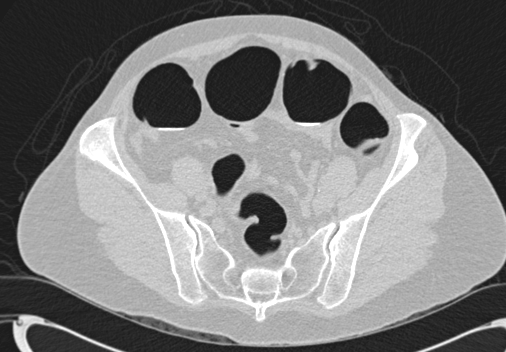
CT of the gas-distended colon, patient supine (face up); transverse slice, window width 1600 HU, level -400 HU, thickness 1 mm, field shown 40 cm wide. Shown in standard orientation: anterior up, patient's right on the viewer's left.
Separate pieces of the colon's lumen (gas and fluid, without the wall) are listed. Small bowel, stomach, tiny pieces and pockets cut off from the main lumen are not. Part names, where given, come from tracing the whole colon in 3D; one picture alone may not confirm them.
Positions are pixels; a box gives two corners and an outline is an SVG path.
Level: about 7 cm below the iliac crests. Colon lumen: 6 pieces.
Transverse colon, on the patient's right, at x1=133 y1=63 x2=200 y2=130: 4.5 cm wide, no fluid. Cecum, near the midline, at x1=205 y1=47 x2=280 y2=120: 5.0 cm wide, filled with gas. Sigmoid colon, on the patient's right, at outline M233 154L241 159L244 166L243 169L226 191L219 192L214 181L212 172L213 167L217 161Z: 2.0 cm wide, filled with gas. Sigmoid colon, near the midline, at x1=240 y1=194 x2=285 y2=253: 2.1 cm wide, filled with gas. Transverse colon, on the patient's left, at x1=283 y1=60 x2=350 y2=121: 4.0 cm wide, gas-filled; some tagged residue lies along the wall. Sigmoid-descending junction, on the patient's left, at x1=340 y1=103 x2=387 y2=146: 2.7 cm wide, no fluid.